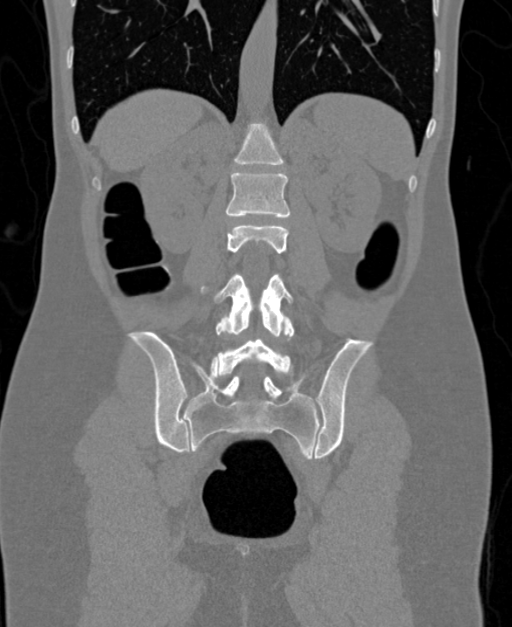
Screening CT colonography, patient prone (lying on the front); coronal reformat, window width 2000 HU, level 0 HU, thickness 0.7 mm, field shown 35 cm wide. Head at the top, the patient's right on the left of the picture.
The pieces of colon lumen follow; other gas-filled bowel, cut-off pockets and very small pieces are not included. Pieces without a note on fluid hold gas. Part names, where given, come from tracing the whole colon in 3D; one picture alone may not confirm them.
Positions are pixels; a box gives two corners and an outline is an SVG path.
Colon lumen: 4 pieces.
Hepatic flexure running into the ascending colon, on the patient's right, at x1=104 y1=182 x2=160 y2=268: 2.8 cm wide. Ascending colon near the hepatic flexure, on the patient's right, at x1=117 y1=267 x2=168 y2=295: 1.6 cm wide. Rectum, near the midline, at x1=203 y1=441 x2=296 y2=537: 5.4 cm wide. Descending colon, on the patient's left, at outline M383 223L392 226L397 234L395 259L386 279L376 287L366 288L361 286L357 280L358 264L365 259L368 243Z: 2.0 cm wide.